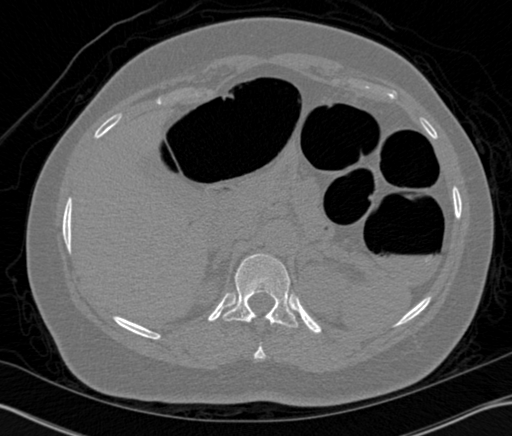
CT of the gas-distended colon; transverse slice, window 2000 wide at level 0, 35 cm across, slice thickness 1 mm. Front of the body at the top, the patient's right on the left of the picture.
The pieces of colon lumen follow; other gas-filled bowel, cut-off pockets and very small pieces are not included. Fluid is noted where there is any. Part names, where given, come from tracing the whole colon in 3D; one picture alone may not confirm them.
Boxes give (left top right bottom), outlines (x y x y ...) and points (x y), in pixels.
Position: supine (face up), as the fluid layers on the back side.
Level: about 16 cm above the top of the iliac crests. The open lumen of the colon shows in 6 places.
| Part | Side | Place | Width | Content |
| --- | --- | --- | --- | --- |
| ascending colon near the right colic (hepatic) flexure | on the patient's right | (162 144 177 171) | 0.5 cm | gas |
| transverse colon running into the right colic (hepatic) flexure | near the midline | (167 78 300 182) | 5.3 cm | gas |
| transverse colon | on the patient's left | (301 104 378 169) | 4.2 cm | gas |
| sigmoid colon | on the patient's left | (324 169 373 224) | 2.9 cm | gas |
| descending colon | on the patient's left | (364 194 443 286) | 5.1 cm | fluid fills about 30%, untagged (50 HU), up to 25 mm deep, fluid at (370 250 441 286) |
| sigmoid colon | on the patient's left | (380 130 438 187) | 3.6 cm | gas |